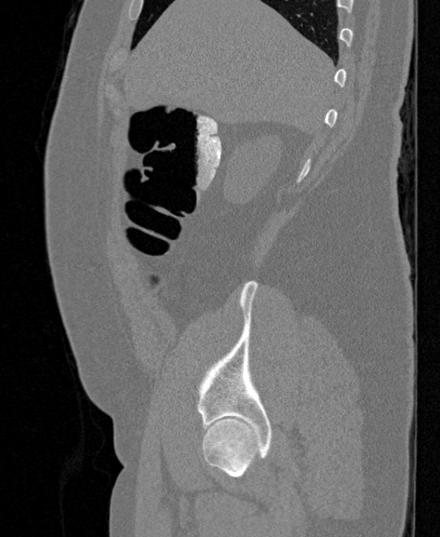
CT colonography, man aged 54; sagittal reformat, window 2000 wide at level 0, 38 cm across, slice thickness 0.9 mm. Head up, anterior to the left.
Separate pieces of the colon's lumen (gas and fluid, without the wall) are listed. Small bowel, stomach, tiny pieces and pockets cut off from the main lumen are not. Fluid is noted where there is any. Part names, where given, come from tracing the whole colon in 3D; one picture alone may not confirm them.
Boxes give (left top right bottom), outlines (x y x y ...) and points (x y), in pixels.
The fluid lies against the posterior wall of the bowel, so the patient is supine (lying on the back).
The plane lies 9 cm right of the midline. The open lumen of the colon shows in 2 places.
1. Right colic (hepatic) flexure running into the ascending colon: (125 106 221 238); 4.4 cm wide; about 20% fluid, contrast-tagged, about 500 HU, up to 26 mm deep, fluid at (192 114 221 203).
2. Ascending colon: outline (129 228 137 229 147 235 158 238 166 242 168 247 163 253 160 254 146 253 135 247 130 241 127 236 127 230); 1.6 cm wide.